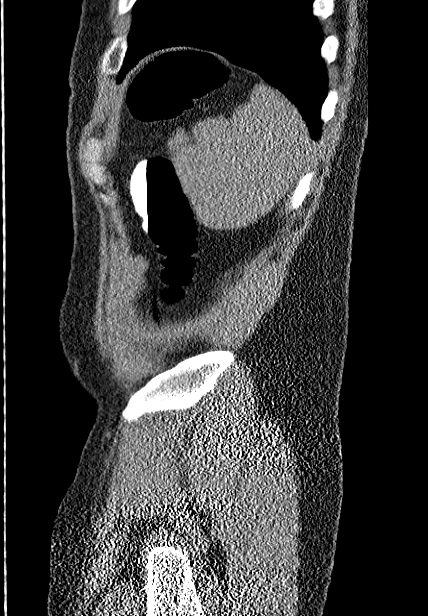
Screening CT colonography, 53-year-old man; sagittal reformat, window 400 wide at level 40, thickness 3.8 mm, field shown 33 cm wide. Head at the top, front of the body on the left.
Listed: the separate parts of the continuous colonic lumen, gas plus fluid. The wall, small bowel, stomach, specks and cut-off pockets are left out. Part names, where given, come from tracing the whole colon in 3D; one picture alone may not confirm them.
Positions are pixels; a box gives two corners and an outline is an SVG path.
The fluid lies against the front wall of the bowel, so the patient is prone.
The plane lies 13 cm left of the midline. Colon lumen: 2 pieces.
Loop of colon at x1=128 y1=52 x2=224 y2=119: 4.1 cm wide, filled with gas. Loop of colon at outline M158 159L167 161L172 168L194 227L190 230L194 233L193 249L186 255L192 263L185 283L181 284L168 283L165 272L170 268L165 262L171 256L161 251L162 245L145 229V219L136 210L132 196V177L139 165Z: 3.6 cm wide, fluid fills about 15%, contrast-tagged, about 1700 HU, up to 14 mm deep, fluid at x1=132 y1=162 x2=149 y2=230.